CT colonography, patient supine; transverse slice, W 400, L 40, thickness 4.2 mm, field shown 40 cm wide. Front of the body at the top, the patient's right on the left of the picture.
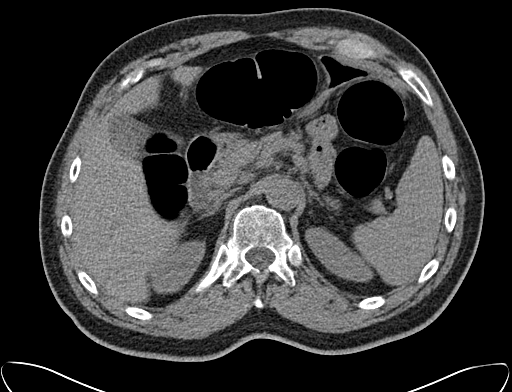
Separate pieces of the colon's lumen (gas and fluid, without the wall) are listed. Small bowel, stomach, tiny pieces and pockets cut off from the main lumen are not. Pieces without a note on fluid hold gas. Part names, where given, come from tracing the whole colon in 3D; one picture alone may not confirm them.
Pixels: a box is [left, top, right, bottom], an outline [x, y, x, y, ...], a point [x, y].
The slice lies about 15 cm above the iliac crests. The open lumen of the colon shows in 5 places.
1. Hepatic flexure, on the patient's right: [145, 155, 186, 210]; 2.4 cm wide.
2. Hepatic flexure, on the patient's right: [152, 140, 172, 150]; 0.9 cm wide.
3. Transverse colon, across the midline: [197, 51, 315, 126]; 4.4 cm wide.
4. Descending colon near the left colic (splenic) flexure, on the patient's left: [336, 148, 384, 195]; 3.0 cm wide.
5. Transverse colon near the left colic (splenic) flexure, on the patient's left: [339, 83, 402, 143]; 4.2 cm wide.